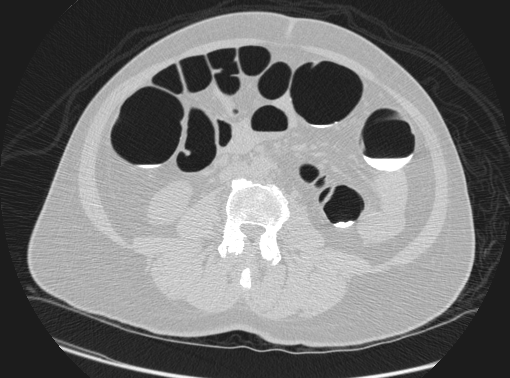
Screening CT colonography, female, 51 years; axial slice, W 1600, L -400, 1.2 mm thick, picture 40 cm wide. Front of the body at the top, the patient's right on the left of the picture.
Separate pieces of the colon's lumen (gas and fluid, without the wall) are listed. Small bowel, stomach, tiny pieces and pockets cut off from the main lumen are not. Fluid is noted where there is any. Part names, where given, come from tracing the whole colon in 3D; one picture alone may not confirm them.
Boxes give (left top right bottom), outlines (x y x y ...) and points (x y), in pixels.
The fluid lies against the posterior wall of the bowel, so the patient is supine (lying on the back).
The slice lies about 3 cm above the iliac crests. The open lumen of the colon shows in 5 places.
1. Colonic loop, on the patient's right: (111 87 182 167); 5.0 cm wide.
2. Colonic loop, on the patient's left: (291 61 361 127); 4.5 cm wide.
3. Colonic loop, on the patient's left: (300 165 317 181); 1.2 cm wide.
4. Colonic loop, on the patient's left: (324 186 363 226); 2.5 cm wide; 10% of it is fluid, tagged bright, near 1810 HU, up to 6 mm deep, fluid at (334 219 353 226).
5. Colonic loop, on the patient's left: (363 109 413 170); 3.7 cm wide; 20% of it is fluid, tagged (1070 HU), up to 14 mm deep, fluid at (365 153 410 170).